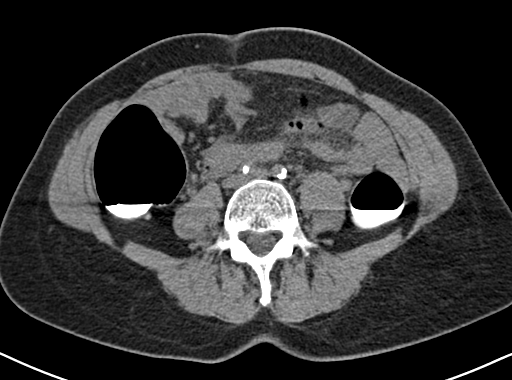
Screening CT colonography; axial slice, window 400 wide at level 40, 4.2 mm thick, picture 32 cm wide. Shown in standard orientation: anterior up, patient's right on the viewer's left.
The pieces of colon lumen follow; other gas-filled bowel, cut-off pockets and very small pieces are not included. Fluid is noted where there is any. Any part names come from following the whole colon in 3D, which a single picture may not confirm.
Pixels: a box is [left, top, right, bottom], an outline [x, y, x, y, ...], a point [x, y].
The fluid lies against the posterior wall of the bowel, so the patient is supine.
Height: about 1 cm above the top of the iliac crests. Colon lumen: 2 pieces.
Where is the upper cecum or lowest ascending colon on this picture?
On the patient's right, [95, 106, 184, 217], 5.1 cm wide, fluid fills about 5%, contrast-tagged, about 950 HU, up to 10 mm deep, fluid at [106, 202, 150, 217].
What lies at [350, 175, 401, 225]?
Descending colon, 2.7 cm wide, 35% of it is fluid, tagged bright, near 950 HU, up to 13 mm deep, fluid at [350, 205, 399, 225].